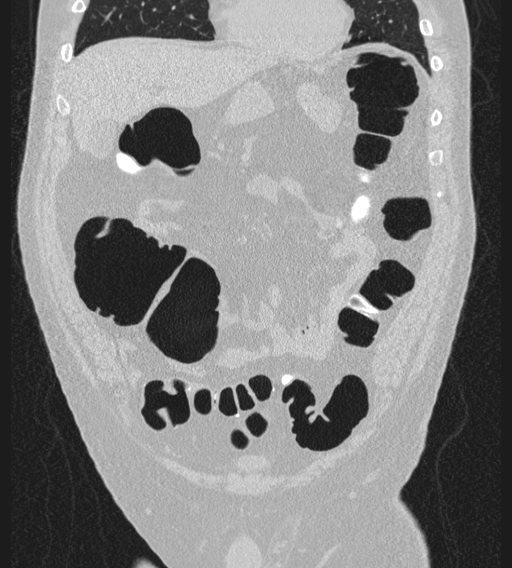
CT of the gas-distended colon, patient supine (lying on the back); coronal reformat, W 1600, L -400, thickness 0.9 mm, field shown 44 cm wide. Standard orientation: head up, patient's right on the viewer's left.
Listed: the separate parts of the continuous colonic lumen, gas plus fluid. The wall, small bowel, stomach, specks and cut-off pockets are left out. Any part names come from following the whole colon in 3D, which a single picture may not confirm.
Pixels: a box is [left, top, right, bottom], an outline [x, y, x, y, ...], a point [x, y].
17 separate pieces of colon lumen.
1. Loop of colon, on the patient's right: [75, 218, 185, 325]; 6.8 cm wide; gas only.
2. Loop of colon, on the patient's right: [119, 108, 199, 168]; 4.4 cm wide; gas, with bright residue at its wall.
3. Loop of colon, on the patient's right: [142, 381, 188, 428]; 1.8 cm wide; no fluid.
4. Loop of colon, on the patient's right: [147, 258, 219, 362]; 5.5 cm wide; no fluid.
5. Loop of colon, on the patient's right: [194, 390, 210, 413]; 1.4 cm wide; filled with gas.
6. Loop of colon, on the patient's right: [219, 388, 236, 414]; 1.3 cm wide; gas-filled, no fluid.
7. Loop of colon, near the midline: [232, 431, 247, 447]; 1.1 cm wide; no fluid.
8. Loop of colon, near the midline: outline [238, 385, 243, 385, 247, 394, 253, 402, 252, 407, 241, 409, 236, 390]; 1.1 cm wide; no fluid.
9. Loop of colon, near the midline: outline [254, 413, 259, 414, 266, 423, 264, 430, 257, 436, 251, 432, 246, 423, 249, 416, 251, 416]; 1.4 cm wide; filled with gas.
10. Loop of colon, near the midline: [249, 375, 271, 399]; 1.6 cm wide; filled with gas.
11. Loop of colon, on the patient's left: outline [348, 375, 359, 378, 364, 385, 367, 400, 365, 415, 351, 427, 344, 439, 331, 448, 314, 450, 301, 446, 296, 439, 297, 434, 292, 431, 295, 418, 289, 409, 295, 398, 293, 395, 283, 400, 285, 387, 295, 380, 307, 385, 314, 399, 314, 403, 307, 405, 303, 411, 306, 415, 312, 412, 307, 417, 308, 423, 312, 424, 318, 415, 329, 422, 323, 410, 337, 385]; 3.2 cm wide; gas-filled; some tagged residue lies along the wall.
12. Loop of colon, on the patient's left: outline [354, 295, 362, 297, 376, 310, 351, 309, 377, 323, 377, 328, 371, 337, 373, 339, 367, 345, 353, 344, 346, 341, 345, 338, 349, 336, 348, 333, 342, 330, 338, 323, 341, 311, 349, 307, 348, 303, 350, 298]; 2.3 cm wide; about 20% fluid, contrast-tagged, about 350 HU, fluid at [348, 296, 376, 311].
13. Loop of colon, on the patient's left: [347, 53, 417, 135]; 4.5 cm wide; gas-filled, no fluid.
14. Loop of colon, on the patient's left: [352, 196, 368, 220]; 1.2 cm wide; fluid-filled, almost no gas, tagged (760 HU).
15. Loop of colon, on the patient's left: [354, 134, 389, 168]; 2.5 cm wide; no fluid.
16. Loop of colon, on the patient's left: outline [387, 260, 395, 261, 405, 268, 413, 277, 413, 284, 409, 290, 399, 295, 384, 292, 384, 295, 391, 303, 383, 309, 371, 303, 360, 291, 371, 272, 378, 270, 381, 267, 381, 262]; 2.6 cm wide; no fluid.
17. Loop of colon, on the patient's left: [382, 198, 430, 239]; 3.1 cm wide; no fluid.